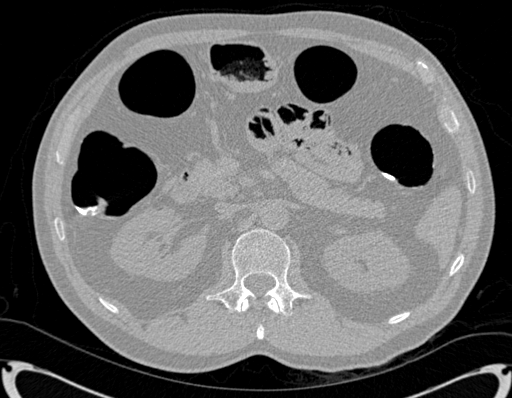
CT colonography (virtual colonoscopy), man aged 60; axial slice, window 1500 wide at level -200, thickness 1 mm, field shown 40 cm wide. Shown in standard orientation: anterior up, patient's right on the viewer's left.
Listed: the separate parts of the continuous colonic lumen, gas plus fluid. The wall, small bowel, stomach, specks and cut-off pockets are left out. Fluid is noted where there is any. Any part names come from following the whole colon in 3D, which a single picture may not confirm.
Positions are pixels; a box gives two corners and an outline is an SVG path.
Position: supine (face up), as the fluid layers on the posterior side.
Level: about 11 cm above the iliac crests. Colon lumen: 4 pieces.
Ascending colon near the hepatic flexure, on the patient's right, at x1=72 y1=131 x2=156 y2=215: 4.4 cm wide, under 5% fluid, tagged (620 HU), up to 9 mm deep, fluid at x1=75 y1=204 x2=98 y2=214. Transverse colon, on the patient's right, at x1=119 y1=50 x2=194 y2=116: 5.0 cm wide. Transverse colon, on the patient's left, at x1=294 y1=46 x2=356 y2=102: 4.2 cm wide. Descending colon near the left colic (splenic) flexure, on the patient's left, at x1=371 y1=125 x2=432 y2=186: 3.9 cm wide, gas, with bright residue at its wall.
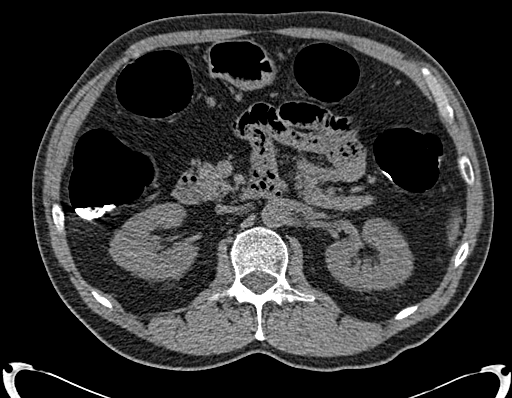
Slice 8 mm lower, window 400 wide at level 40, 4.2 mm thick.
Colon lumen: 6 pieces.
Ascending colon near the hepatic flexure, on the patient's right, at x1=70 y1=130 x2=143 y2=219: 5.0 cm wide, about 10% fluid, tagged bright, near 1030 HU, up to 14 mm deep, fluid at x1=75 y1=202 x2=119 y2=219. Transverse colon, on the patient's right, at x1=117 y1=52 x2=190 y2=116: 4.4 cm wide. Ascending colon near the hepatic flexure, on the patient's right, at x1=139 y1=156 x2=150 y2=181: 0.6 cm wide. Transverse colon, on the patient's left, at x1=295 y1=45 x2=357 y2=99: 4.0 cm wide. Descending colon near the left colic (splenic) flexure, on the patient's left, at x1=376 y1=129 x2=437 y2=190: 3.5 cm wide, gas-filled; some tagged residue lies along the wall. Descending colon, on the patient's left, at x1=427 y1=136 x2=440 y2=154: 0.7 cm wide.
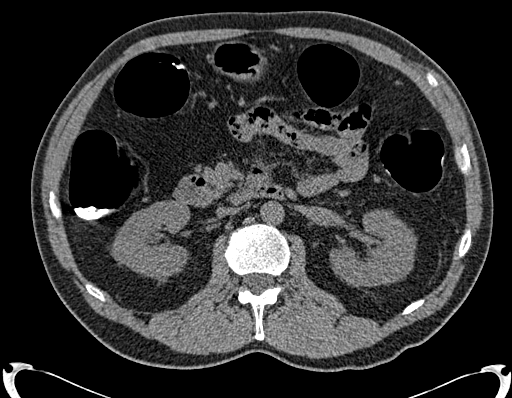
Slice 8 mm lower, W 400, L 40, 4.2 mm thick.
Colon lumen: 4 pieces.
Ascending colon, on the patient's right, at x1=70 y1=131 x2=126 y2=219: 3.7 cm wide, 10% of it is fluid, tagged bright, near 860 HU, up to 12 mm deep, fluid at x1=75 y1=205 x2=114 y2=219. Transverse colon, on the patient's right, at x1=115 y1=55 x2=187 y2=116: 4.0 cm wide. Transverse colon, on the patient's left, at x1=299 y1=46 x2=356 y2=105: 4.2 cm wide. Descending colon, on the patient's left, at x1=382 y1=131 x2=442 y2=190: 3.4 cm wide.